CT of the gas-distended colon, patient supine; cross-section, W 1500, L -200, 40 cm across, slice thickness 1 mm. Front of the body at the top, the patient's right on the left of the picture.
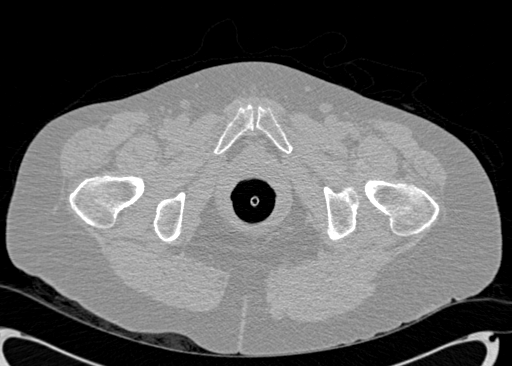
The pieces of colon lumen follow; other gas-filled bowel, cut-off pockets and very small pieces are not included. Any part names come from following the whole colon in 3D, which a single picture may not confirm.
In pixels: boxes by their left, top, right and bottom edges, outlines as x,y pairs in turn, points as (x, y).
Level: about 17 cm below the top of the iliac crests. The open lumen of the colon shows in one place.
1. Rectum, near the midline: (l=231, t=180, r=274, b=222); 3.2 cm wide; gas only.